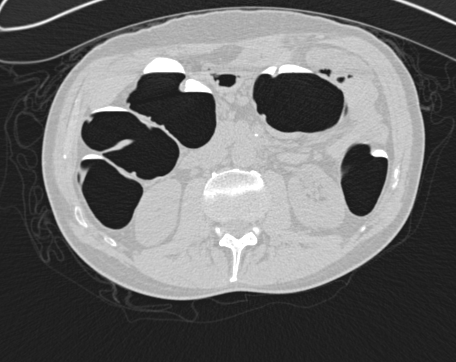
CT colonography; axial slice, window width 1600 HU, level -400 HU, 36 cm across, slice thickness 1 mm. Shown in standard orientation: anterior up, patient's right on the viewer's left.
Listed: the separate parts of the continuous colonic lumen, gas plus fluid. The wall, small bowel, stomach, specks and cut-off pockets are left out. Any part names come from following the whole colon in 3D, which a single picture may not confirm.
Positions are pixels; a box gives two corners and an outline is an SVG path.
Patient prone (lying on the front): fluid settles along the anterior wall.
Level: about 7 cm above the top of the iliac crests. Colon lumen: 5 pieces.
| Part | Side | Place | Width | Content |
| --- | --- | --- | --- | --- |
| ascending colon near the hepatic flexure | on the patient's right | x1=81 y1=160 x2=142 y2=228 | 3.7 cm | gas, with bright residue at its wall |
| transverse colon | on the patient's right | outline M105 107L123 108L149 130L158 128L173 140L178 155L172 168L165 174L142 178L134 170H126L103 154L128 146L134 141L131 138H123L101 150L90 147L82 137L83 124L93 119L94 110Z | 3.5 cm | a little fluid, tagged bright, near 760 HU, up to 5 mm deep, fluid at x1=94 y1=107 x2=124 y2=112 |
| transverse colon | on the patient's right | outline M156 58L172 59L181 65L185 73L177 87L180 92L189 79L210 90L215 125L202 145H184L163 123L130 107L127 101L130 94L137 88L147 64Z | 3.9 cm | fluid fills about 15%, tagged bright, near 980 HU, up to 14 mm deep, fluid at x1=143 y1=58 x2=185 y2=75 and x1=183 y1=79 x2=210 y2=93 |
| transverse colon | on the patient's left | x1=253 y1=64 x2=343 y2=131 | 5.0 cm | 10% of it is fluid, tagged bright, near 940 HU, up to 11 mm deep, fluid at x1=262 y1=64 x2=310 y2=77 |
| descending colon | on the patient's left | x1=341 y1=145 x2=386 y2=215 | 3.1 cm | gas, with bright residue at its wall |